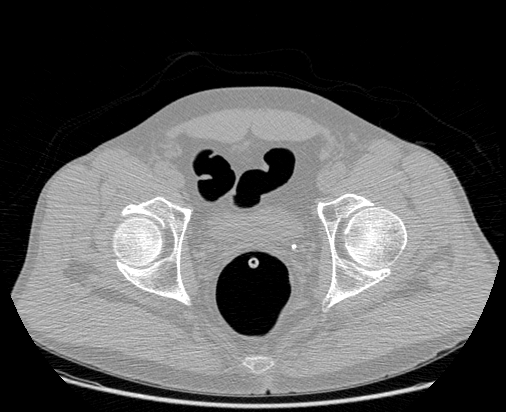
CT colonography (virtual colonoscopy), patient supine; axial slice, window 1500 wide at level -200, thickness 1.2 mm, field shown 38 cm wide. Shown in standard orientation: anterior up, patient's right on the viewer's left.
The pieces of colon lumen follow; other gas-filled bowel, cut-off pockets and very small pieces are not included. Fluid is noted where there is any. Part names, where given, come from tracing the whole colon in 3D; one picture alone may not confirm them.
Boxes give (left top right bottom), outlines (x y x y ...) and points (x y), in pixels.
Height: about 15 cm below the top of the iliac crests. The open lumen of the colon shows in one place.
| Part | Side | Place | Width |
| --- | --- | --- | --- |
| rectum | near the midline | (216 252 290 334) | 5.2 cm |